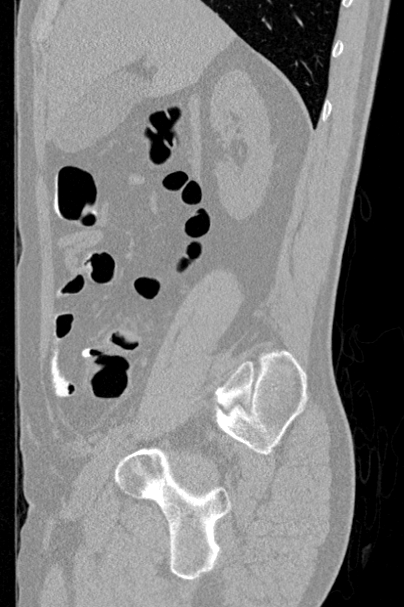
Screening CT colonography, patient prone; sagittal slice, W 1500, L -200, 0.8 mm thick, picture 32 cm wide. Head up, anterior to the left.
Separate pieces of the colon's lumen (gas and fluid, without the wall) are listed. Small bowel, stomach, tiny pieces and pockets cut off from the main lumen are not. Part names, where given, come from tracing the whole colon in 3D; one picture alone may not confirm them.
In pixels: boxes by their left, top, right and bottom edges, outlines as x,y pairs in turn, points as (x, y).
The plane lies 6 cm right of the midline. The open lumen of the colon shows in 4 places.
1. Transverse colon: (l=54, t=167, r=95, b=219); 3.0 cm wide; fluid fills about 5%, contrast-tagged, about 550 HU, up to 6 mm deep, fluid at (l=54, t=193, r=61, b=213).
2. Transverse colon: (l=82, t=215, r=94, b=224); 0.7 cm wide; gas-filled, no fluid.
3. Loop of colon: (l=90, t=350, r=128, b=397); 2.3 cm wide; gas, with bright residue at its wall.
4. Hepatic flexure: outline (171,109,177,109,179,114,169,129,172,133,171,145,165,138,162,139,164,145,169,149,169,155,162,162,156,163,151,158,150,151,153,141,148,136,147,130,149,129,154,134,156,134,158,130,152,124,150,117,155,113,163,112,166,118,170,120,171,116,168,111); 1.4 cm wide; gas only.